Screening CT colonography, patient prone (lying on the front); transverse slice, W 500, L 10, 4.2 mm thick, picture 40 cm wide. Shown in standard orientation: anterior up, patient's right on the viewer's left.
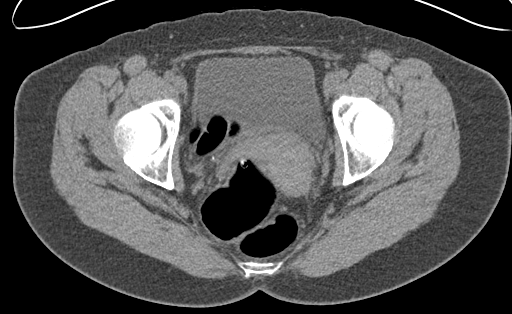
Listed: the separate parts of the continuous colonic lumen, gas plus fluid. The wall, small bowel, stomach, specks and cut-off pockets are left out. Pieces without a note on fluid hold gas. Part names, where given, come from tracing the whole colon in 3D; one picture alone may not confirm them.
Boxes give (left top right bottom), outlines (x y x y ...) and points (x y), in pixels.
Level: about 13 cm below the iliac crests. The open lumen of the colon shows in 2 places.
Rectum, near the midline, at outline (249 164 252 172 269 189 269 204 263 216 255 223 223 238 214 233 204 221 203 208 214 193 230 190 234 178 241 171 239 167 245 171): 3.5 cm wide. Rectosigmoid region, near the midline, at outline (283 217 289 218 295 225 293 237 285 246 280 250 264 255 253 255 243 249 242 245 249 236 253 236 259 231 274 226 278 220): 2.0 cm wide.